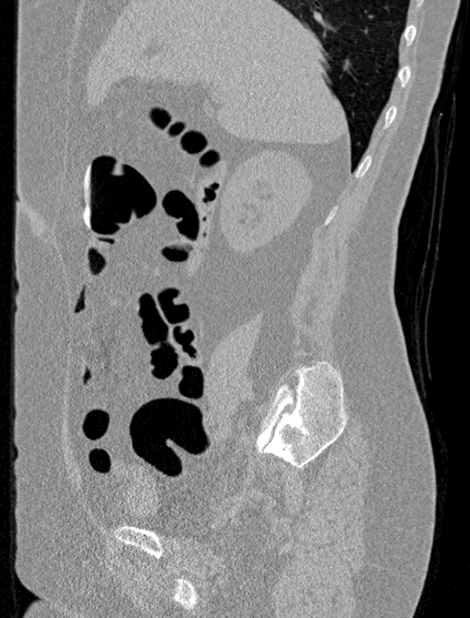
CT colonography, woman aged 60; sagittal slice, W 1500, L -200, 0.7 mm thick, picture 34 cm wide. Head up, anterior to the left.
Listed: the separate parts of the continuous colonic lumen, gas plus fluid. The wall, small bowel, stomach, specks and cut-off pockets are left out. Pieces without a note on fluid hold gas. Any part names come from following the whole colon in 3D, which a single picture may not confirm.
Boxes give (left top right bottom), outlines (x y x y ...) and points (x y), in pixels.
The fluid lies against the front wall of the bowel, so the patient is prone (face down).
The plane lies 7 cm right of the midline. 6 separate pieces of colon lumen.
1. Loop of colon: (84 156 155 233); 3.5 cm wide; fluid fills about 10%, tagged bright, near 410 HU, up to 7 mm deep, fluid at (84 165 93 226).
2. Loop of colon: (130 398 207 475); 2.9 cm wide.
3. Loop of colon: (151 109 169 128); 1.1 cm wide.
4. Loop of colon: (170 123 183 134); 0.7 cm wide.
5. Loop of colon: (181 131 206 152); 1.5 cm wide.
6. Loop of colon: (201 151 217 164); 0.9 cm wide.